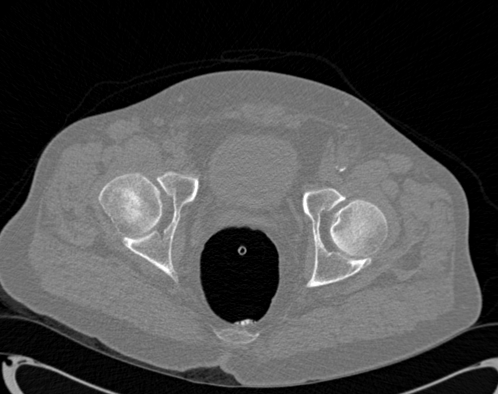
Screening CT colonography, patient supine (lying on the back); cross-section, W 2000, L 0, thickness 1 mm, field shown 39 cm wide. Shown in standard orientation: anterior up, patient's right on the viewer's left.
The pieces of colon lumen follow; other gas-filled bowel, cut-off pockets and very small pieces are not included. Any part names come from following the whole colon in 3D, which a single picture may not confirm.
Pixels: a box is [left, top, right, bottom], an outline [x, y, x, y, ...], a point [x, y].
Level: about 14 cm below the top of the iliac crests. One piece of colon lumen.
1. Rectum: [201, 228, 278, 325]; 6.0 cm wide; a little fluid, tagged bright, near 240 HU, up to 6 mm deep, fluid at [235, 318, 255, 325].
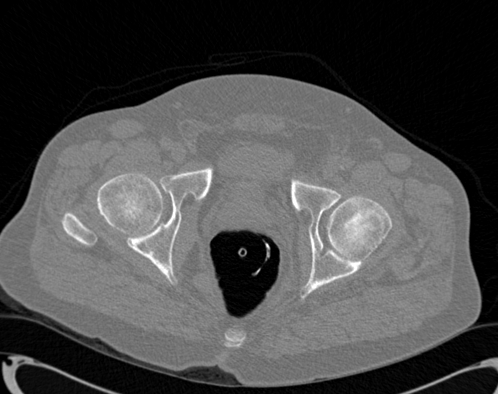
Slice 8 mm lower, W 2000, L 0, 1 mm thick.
One piece of colon lumen.
1. Rectum: [210, 231, 278, 315]; 4.8 cm wide; gas-filled; some tagged residue lies along the wall.
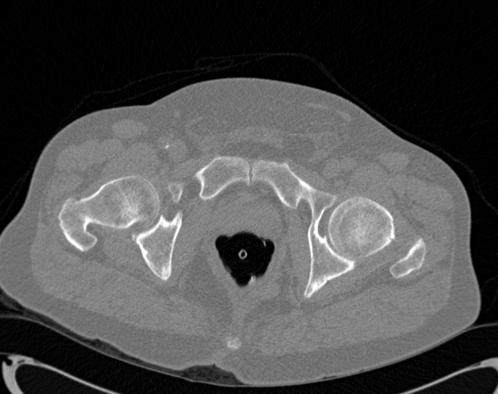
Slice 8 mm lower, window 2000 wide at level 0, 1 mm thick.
The open lumen of the colon shows in one place.
1. Rectum: outline [241, 233, 255, 236, 264, 247, 266, 241, 270, 241, 273, 245, 264, 271, 257, 275, 250, 272, 245, 284, 238, 283, 231, 273, 232, 270, 224, 263, 216, 246, 216, 240, 220, 236, 229, 239]; 3.1 cm wide; gas only.